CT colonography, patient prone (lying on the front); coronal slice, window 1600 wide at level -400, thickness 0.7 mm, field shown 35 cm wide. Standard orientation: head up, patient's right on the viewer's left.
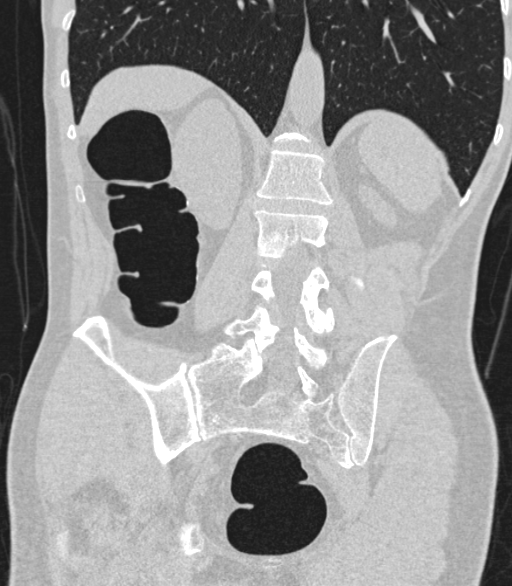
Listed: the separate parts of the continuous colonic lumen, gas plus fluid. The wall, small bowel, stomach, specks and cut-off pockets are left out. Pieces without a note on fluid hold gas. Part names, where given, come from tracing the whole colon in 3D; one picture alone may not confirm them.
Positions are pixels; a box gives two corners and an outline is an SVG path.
The open lumen of the colon shows in 3 places.
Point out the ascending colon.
On the patient's right, x1=107 y1=182 x2=197 y2=327, 4.2 cm wide.
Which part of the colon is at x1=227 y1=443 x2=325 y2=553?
Rectum, 4.7 cm wide.
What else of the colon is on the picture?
Hepatic flexure, on the patient's right, x1=87 y1=111 x2=170 y2=181, 4.6 cm wide.